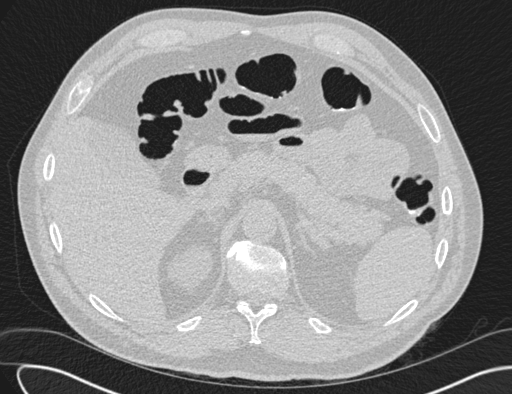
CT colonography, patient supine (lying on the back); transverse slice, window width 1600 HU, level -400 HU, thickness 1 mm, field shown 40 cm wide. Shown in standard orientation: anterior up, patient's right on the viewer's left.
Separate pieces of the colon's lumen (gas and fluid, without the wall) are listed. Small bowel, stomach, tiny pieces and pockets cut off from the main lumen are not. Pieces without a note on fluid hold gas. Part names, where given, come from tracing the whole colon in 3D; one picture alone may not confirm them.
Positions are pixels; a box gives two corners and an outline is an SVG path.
Level: about 15 cm above the top of the iliac crests. The open lumen of the colon shows in 5 places.
Transverse colon running into the hepatic flexure, on the patient's right, at outline M210 69L215 88L210 98L203 102L205 112L193 116L184 112L179 99H174L172 106L177 110L166 109L161 114L162 117L177 116L181 122L178 129L171 131L177 136L170 145V151L162 157L144 155L140 145L149 141L139 136V127L142 120L153 121L157 116L150 112L140 115L138 112L147 87L163 78L192 73L200 82V71H205L211 83Z: 2.3 cm wide. Transverse colon, near the midline, at x1=236 y1=54 x2=295 y2=97: 2.9 cm wide. Transverse colon, on the patient's left, at x1=322 y1=68 x2=370 y2=107: 2.5 cm wide. Descending colon near the left colic (splenic) flexure, on the patient's left, at x1=396 y1=178 x2=431 y2=208: 1.7 cm wide. Descending colon, on the patient's left, at x1=416 y1=208 x2=434 y2=223: 0.8 cm wide.